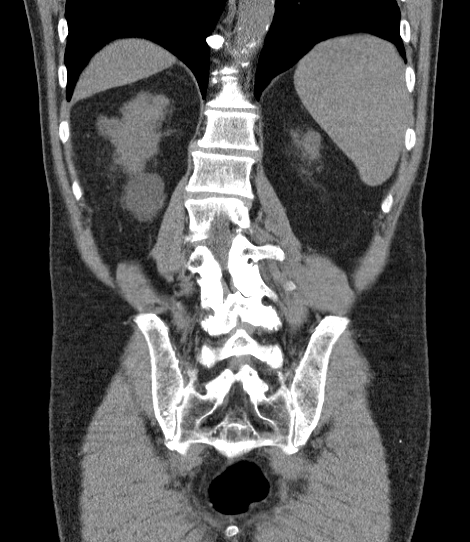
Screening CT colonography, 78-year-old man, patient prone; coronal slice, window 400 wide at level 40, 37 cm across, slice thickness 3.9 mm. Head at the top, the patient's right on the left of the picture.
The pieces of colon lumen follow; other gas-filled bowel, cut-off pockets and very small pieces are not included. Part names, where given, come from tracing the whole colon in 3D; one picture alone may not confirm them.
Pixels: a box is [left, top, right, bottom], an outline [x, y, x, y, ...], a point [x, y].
The open lumen of the colon shows in one place.
| Part | Side | Place | Width | Content |
| --- | --- | --- | --- | --- |
| loop of colon | near the midline | [213, 466, 265, 511] | 2.7 cm | no fluid |